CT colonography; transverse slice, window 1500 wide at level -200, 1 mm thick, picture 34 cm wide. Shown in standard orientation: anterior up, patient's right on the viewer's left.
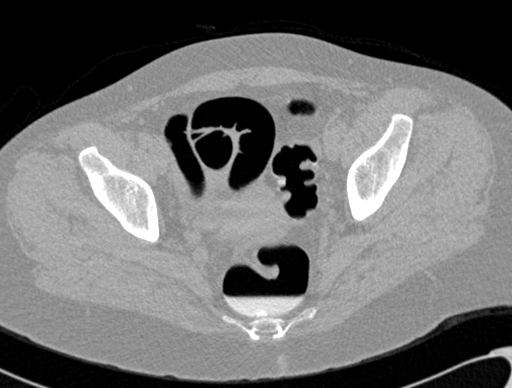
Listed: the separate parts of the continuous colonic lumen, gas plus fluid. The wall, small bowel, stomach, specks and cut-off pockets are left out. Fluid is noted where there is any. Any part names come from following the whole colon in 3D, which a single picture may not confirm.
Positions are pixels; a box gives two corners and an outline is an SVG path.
Position: supine, as the fluid layers on the posterior side.
Height: about 11 cm below the top of the iliac crests. The open lumen of the colon shows in 3 places.
1. Rectosigmoid region, near the midline: x1=223 y1=247 x2=308 y2=325; 2.9 cm wide; about 40% fluid, contrast-tagged, about 350 HU, up to 22 mm deep, fluid at x1=224 y1=293 x2=304 y2=325.
2. Sigmoid colon, near the midline: outline M295 145L307 147L315 157V160L308 157L302 159L298 168L301 171L312 172V177L305 179L302 183L306 187L314 185L316 196L314 207L307 208L303 215L295 216L290 215L285 206L292 196L288 189L283 188L286 186L287 178L284 174H278L273 169L274 158L282 148L286 146L292 149Z; 1.6 cm wide.
3. Transverse colon, near the midline: x1=290 y1=102 x2=312 y2=113; 0.6 cm wide.